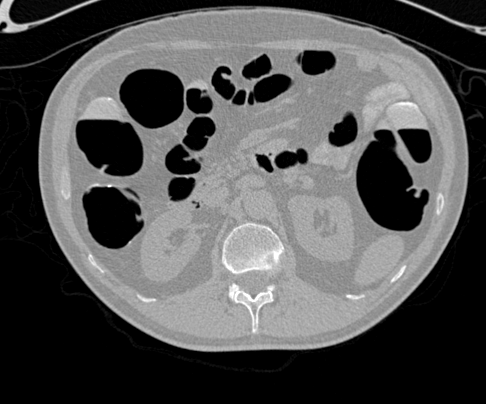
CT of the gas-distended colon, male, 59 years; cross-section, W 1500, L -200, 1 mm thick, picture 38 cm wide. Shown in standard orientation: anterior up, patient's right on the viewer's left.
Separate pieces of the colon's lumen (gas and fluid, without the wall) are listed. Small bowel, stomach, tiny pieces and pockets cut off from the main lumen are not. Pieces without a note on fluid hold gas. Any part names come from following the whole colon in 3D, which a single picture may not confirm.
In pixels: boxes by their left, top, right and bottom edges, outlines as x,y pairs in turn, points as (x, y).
The fluid lies against the anterior wall of the bowel, so the patient is prone.
The slice lies about 9 cm above the top of the iliac crests. 4 separate pieces of colon lumen.
1. Loop of colon, on the patient's right: (l=76, t=97, r=142, b=175); 3.9 cm wide; 25% of it is fluid, about 140 HU, up to 20 mm deep, fluid at (l=79, t=97, r=123, b=122).
2. Loop of colon, on the patient's right: (l=83, t=187, r=142, b=247); 3.7 cm wide.
3. Loop of colon, on the patient's right: (l=120, t=69, r=182, b=127); 4.5 cm wide.
4. Loop of colon, on the patient's left: outline (399,102,418,106,427,121,430,141,426,160,416,161,399,130,390,130,392,150,411,179,405,191,414,189,415,198,423,190,427,192,419,222,407,230,388,228,375,221,357,186,359,161,370,143,378,141,376,127,384,121,392,122,391,108); 4.0 cm wide; about 15% fluid, near 160 HU, up to 23 mm deep, fluid at (l=376, t=102, r=428, b=131).